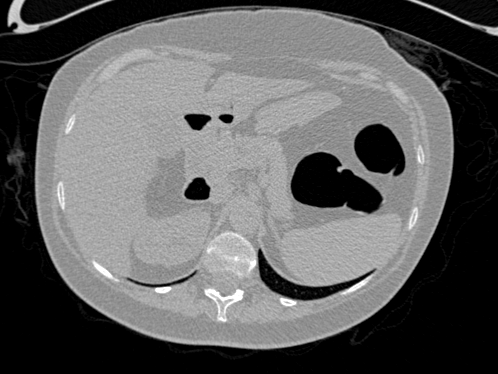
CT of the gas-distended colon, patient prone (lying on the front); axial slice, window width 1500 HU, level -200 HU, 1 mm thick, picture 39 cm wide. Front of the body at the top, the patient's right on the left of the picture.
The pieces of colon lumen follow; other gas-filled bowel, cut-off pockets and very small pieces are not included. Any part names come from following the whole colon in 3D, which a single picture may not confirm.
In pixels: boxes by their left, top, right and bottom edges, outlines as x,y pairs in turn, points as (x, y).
The slice lies about 15 cm above the iliac crests. Colon lumen: 2 pieces.
Descending colon near the left colic (splenic) flexure, on the patient's left, at outline (315,153,335,157,340,164,335,168,338,173,349,170,376,190,381,197,377,208,368,212,348,206,347,201,337,206,317,206,296,199,291,187,296,168,305,157): 3.6 cm wide, gas only. Transverse colon near the left colic (splenic) flexure, on the patient's left, at (l=355, t=124, r=404, b=174): 3.2 cm wide, no fluid.